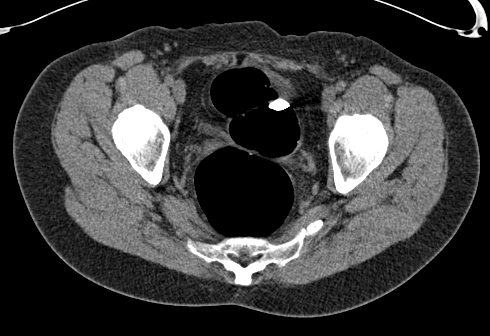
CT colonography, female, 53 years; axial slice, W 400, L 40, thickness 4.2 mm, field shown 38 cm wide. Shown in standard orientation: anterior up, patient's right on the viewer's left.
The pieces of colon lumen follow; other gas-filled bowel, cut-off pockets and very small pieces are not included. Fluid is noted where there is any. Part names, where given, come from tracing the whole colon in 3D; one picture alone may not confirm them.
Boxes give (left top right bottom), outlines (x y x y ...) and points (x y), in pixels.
Position: prone, as the fluid layers on the anterior side.
The slice lies about 10 cm below the iliac crests. Colon lumen: 3 pieces.
1. Upper rectum or lowest sigmoid colon, across the midline: (196 150 291 234); 6.0 cm wide.
2. Sigmoid colon, near the midline: (212 69 275 114); 3.2 cm wide.
3. Sigmoid colon, near the midline: (230 99 298 154); 3.7 cm wide; 10% of it is fluid, tagged bright, near 1630 HU, up to 11 mm deep, fluid at (269 99 289 112).